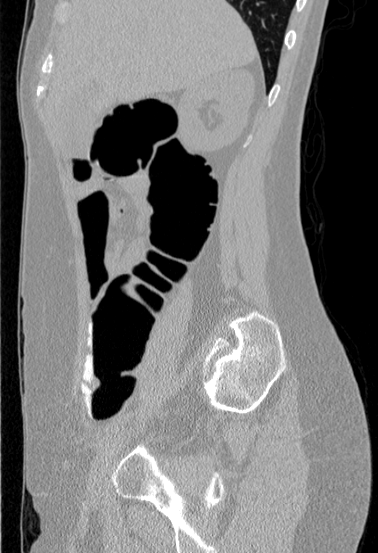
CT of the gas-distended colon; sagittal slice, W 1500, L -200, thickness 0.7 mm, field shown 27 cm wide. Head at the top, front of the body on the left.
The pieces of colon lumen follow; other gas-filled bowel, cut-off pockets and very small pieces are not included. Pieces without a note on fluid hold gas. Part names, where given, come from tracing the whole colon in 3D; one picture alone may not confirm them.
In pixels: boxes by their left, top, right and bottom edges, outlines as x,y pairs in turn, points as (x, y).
The fluid lies against the anterior wall of the bowel, so the patient is prone.
The plane lies 7 cm right of the midline. The open lumen of the colon shows in 7 places.
1. Sigmoid colon: (l=75, t=191, r=107, b=297); 2.1 cm wide; about 15% fluid, not tagged, about 40 HU, up to 11 mm deep, fluid at (l=75, t=236, r=89, b=282).
2. Cecum near the ascending colon: outline (126,274,128,277,119,288,144,306,154,320,140,360,119,373,121,378,135,380,132,392,116,412,98,419,87,413,83,392,88,386,83,377,88,354,87,325,94,322,93,314,110,283); 4.1 cm wide; fluid fills about 10%, tagged bright, near 470 HU, fluid at (l=83, t=323, r=97, b=417).
3. Right colic (hepatic) flexure: outline (147,99,157,100,174,110,175,130,153,143,143,167,142,159,138,157,137,169,132,173,116,175,108,172,97,157,91,158,97,130,104,118,112,116,118,106,127,105,133,109,136,102); 3.5 cm wide.
4. Ascending colon near the cecum: outline (142,263,146,264,151,271,168,282,170,284,170,288,168,290,162,291,135,274,133,272,135,267); 0.9 cm wide.
5. Ascending colon near the cecum: outline (140,284,150,291,154,292,162,299,162,303,158,310,155,310,138,293,136,288); 0.9 cm wide.
6. Ascending colon: outline (149,251,154,251,155,253,163,257,184,265,186,269,181,277,177,280,172,280,167,277,155,264,148,260,147,257); 1.3 cm wide.
7. Ascending colon: (l=148, t=139, r=217, b=260); 4.3 cm wide.